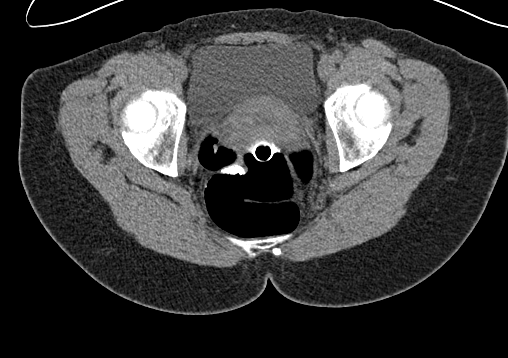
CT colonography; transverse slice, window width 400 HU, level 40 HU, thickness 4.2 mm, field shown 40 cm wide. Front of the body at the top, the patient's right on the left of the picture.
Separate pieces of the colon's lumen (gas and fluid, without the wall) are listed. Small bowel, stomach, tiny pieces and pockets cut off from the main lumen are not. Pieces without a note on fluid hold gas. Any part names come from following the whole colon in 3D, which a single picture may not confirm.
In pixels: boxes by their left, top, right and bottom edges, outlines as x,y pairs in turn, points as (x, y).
Position: prone (lying on the front), as the fluid layers on the anterior side.
Height: about 13 cm below the iliac crests. Colon lumen: 2 pieces.
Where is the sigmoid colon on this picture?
On the patient's left, (l=298, t=155, r=310, b=175), 0.8 cm wide.
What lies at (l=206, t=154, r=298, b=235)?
Rectum near the sigmoid colon, 2.8 cm wide, 5% of it is fluid, tagged bright, near 580 HU, up to 9 mm deep, fluid at (l=222, t=166, r=245, b=176).
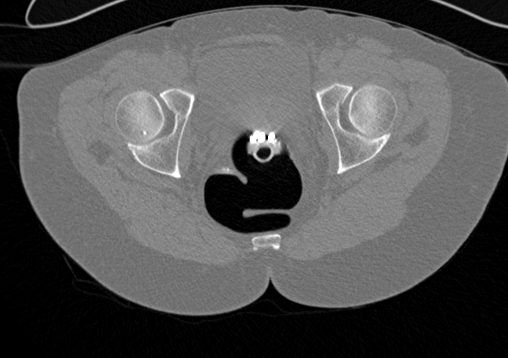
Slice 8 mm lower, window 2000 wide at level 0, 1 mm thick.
One piece of colon lumen.
1. Rectum near the sigmoid colon, near the midline: outline (244,135,248,139,246,154,261,164,285,153,297,170,301,189,298,200,289,208,247,207,241,215,246,219,286,215,289,221,284,226,239,231,216,220,206,207,205,184,213,170,228,168,242,184,248,182,232,155,235,143); 3.6 cm wide; a little fluid, tagged (230 HU), up to 7 mm deep, fluid at (l=210, t=167, r=233, b=175).
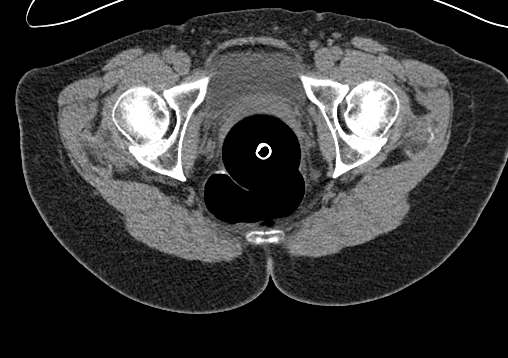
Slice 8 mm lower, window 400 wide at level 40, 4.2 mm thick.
One piece of colon lumen.
1. Rectum, across the midline: (l=205, t=118, r=303, b=221) (less an island that is not lumen, at outline (262,140,268,142,273,150,272,155,264,162,259,161,254,155,254,149,256,145)); 4.0 cm wide; gas-filled; some tagged residue lies along the wall.